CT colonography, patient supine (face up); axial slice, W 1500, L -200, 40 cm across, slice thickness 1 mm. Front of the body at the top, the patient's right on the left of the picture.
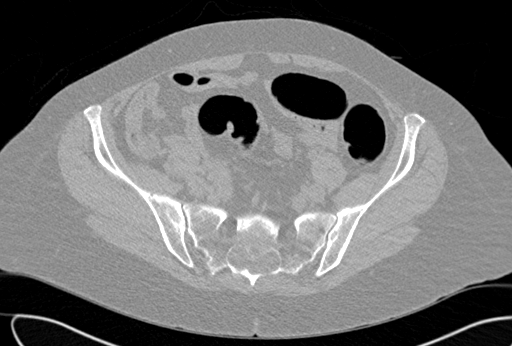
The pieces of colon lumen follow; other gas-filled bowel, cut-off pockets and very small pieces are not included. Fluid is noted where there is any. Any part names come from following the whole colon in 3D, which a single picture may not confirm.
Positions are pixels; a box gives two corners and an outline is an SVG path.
Level: about 6 cm below the top of the iliac crests. The open lumen of the colon shows in 3 places.
Sigmoid colon, near the midline, at x1=199 y1=95 x2=258 y2=143: 2.3 cm wide. Transverse colon, on the patient's left, at x1=272 y1=73 x2=345 y2=118: 3.1 cm wide. Sigmoid-descending junction, on the patient's left, at x1=344 y1=105 x2=384 y2=159: 3.0 cm wide.